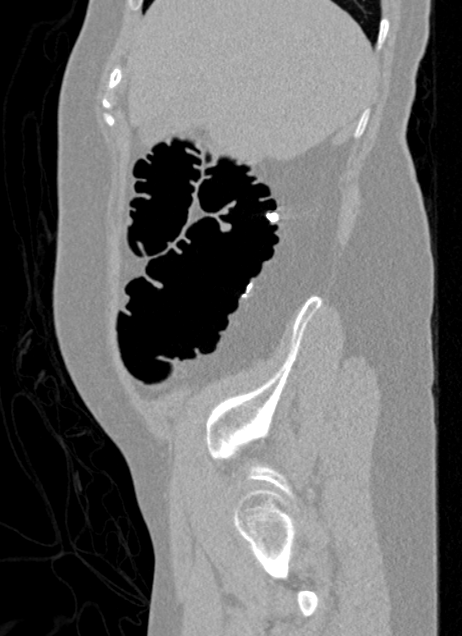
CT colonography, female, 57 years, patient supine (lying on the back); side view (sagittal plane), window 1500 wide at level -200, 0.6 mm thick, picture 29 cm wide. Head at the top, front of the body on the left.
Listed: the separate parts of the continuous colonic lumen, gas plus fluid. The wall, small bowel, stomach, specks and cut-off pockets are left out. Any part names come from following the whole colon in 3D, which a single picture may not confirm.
Positions are pixels; a box gives two corners and an outline is an SVG path.
The plane lies 10 cm right of the midline. Colon lumen: 2 pieces.
1. Stretch from the ascending colon to the cecum: outline M221 159L246 166L245 174L255 178L251 185L268 188L269 195L257 200L274 201L275 209L263 215L276 225L278 240L226 315L213 350L204 353L195 346V355L181 360L157 355L168 362L169 373L146 383L127 368L119 346V312L132 315L125 289L141 276L162 289L146 267L170 250L181 255L177 243H191L187 230L199 220L213 218L220 232L231 231L220 215L237 201L207 211L198 196L204 179L213 176L205 170Z; 4.7 cm wide; gas-filled; some tagged residue lies along the wall.
2. Transverse colon running into the hepatic flexure: x1=128 y1=139 x2=200 y2=255; 2.9 cm wide; filled with gas.